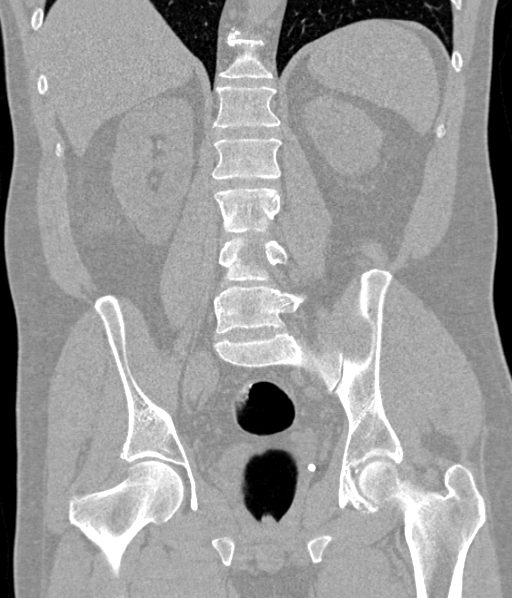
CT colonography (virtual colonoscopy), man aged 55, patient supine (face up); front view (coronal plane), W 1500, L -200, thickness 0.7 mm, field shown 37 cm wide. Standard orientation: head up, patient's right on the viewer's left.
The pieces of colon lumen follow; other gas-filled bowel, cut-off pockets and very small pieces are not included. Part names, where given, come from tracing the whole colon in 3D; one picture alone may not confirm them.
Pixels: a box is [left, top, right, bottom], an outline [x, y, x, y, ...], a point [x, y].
Colon lumen: 2 pieces.
Upper rectum or lowest sigmoid colon, near the midline, at [238, 382, 293, 433]: 3.2 cm wide, filled with gas. Rectum, near the midline, at [246, 451, 296, 520]: 3.4 cm wide, gas-filled, no fluid.